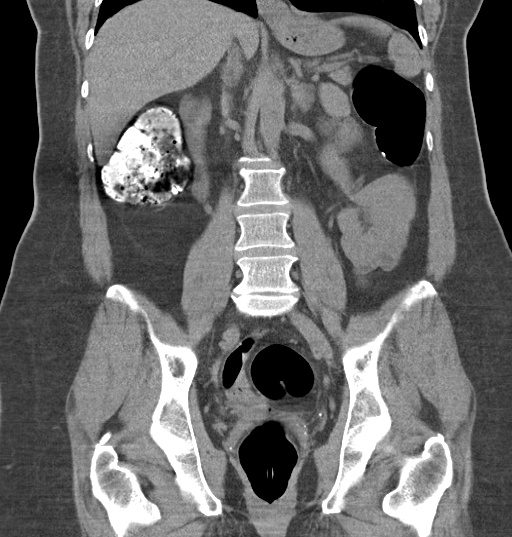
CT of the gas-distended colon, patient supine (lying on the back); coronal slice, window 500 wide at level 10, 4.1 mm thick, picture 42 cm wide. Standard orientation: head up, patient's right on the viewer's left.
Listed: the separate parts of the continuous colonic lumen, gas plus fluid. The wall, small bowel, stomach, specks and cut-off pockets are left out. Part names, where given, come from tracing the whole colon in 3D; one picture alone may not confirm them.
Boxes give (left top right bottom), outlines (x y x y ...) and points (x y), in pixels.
4 separate pieces of colon lumen.
Hepatic flexure running into the ascending colon, on the patient's right, at (101 106 189 203): 5.7 cm wide, fluid-filled, almost no gas, tagged (410 HU). Rectum, near the midline, at outline (266 426 278 429 296 455 283 491 270 501 259 496 254 490 240 455 244 442 255 431) (less an island that is not lumen, at outline (267 455 276 457 273 460 275 477 273 484 270 488 268 487 264 474 266 465 265 457)): 2.4 cm wide, gas only. Upper rectum or lowest sigmoid colon, near the midline, at (252 345 312 395): 2.8 cm wide, gas-filled, no fluid. Descending colon, on the patient's left, at (353 69 424 163): 4.3 cm wide, filled with gas.